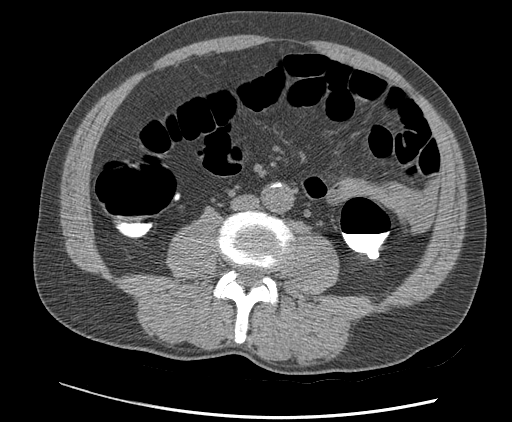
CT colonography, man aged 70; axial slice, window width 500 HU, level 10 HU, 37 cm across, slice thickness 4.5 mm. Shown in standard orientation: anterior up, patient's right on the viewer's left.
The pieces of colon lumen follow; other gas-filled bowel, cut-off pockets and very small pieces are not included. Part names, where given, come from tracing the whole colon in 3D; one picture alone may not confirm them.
In pixels: boxes by their left, top, right and bottom edges, outlines as x,y pairs in turn, points as (x, y).
Position: supine (lying on the back), as the fluid layers on the back side.
Level: about 2 cm above the iliac crests. The open lumen of the colon shows in 6 places.
Ascending colon, on the patient's right, at outline (144,167,168,171,173,178,174,189,168,202,144,221,148,227,143,234,132,237,121,230,107,207,107,200,99,197,97,181,102,173,128,170,137,175,143,174): 3.6 cm wide, fluid fills about 20%, contrast-tagged, about 780 HU, up to 19 mm deep, fluid at (l=112, t=212, r=155, b=237). Cecum, on the patient's right, at (l=141, t=123, r=168, b=151): 1.6 cm wide, filled with gas. Transverse colon, on the patient's right, at (l=170, t=120, r=179, b=138): 0.5 cm wide, gas only. Transverse colon, on the patient's right, at (l=178, t=99, r=213, b=138): 1.7 cm wide, filled with gas. Transverse colon, near the midline, at (l=209, t=95, r=233, b=124): 1.5 cm wide, gas only. Descending colon, on the patient's left, at (l=341, t=198, r=388, b=258): 3.1 cm wide, 35% of it is fluid, tagged (1260 HU), up to 20 mm deep, fluid at (l=343, t=231, r=386, b=258).
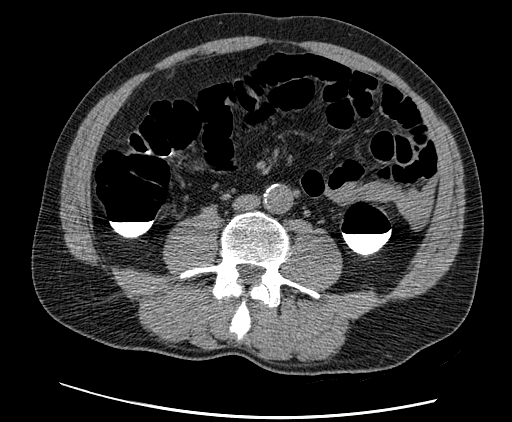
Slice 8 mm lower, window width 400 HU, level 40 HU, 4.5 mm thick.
5 separate pieces of colon lumen.
Ascending colon near the cecum, on the patient's right, at outline (111,152,125,158,132,155,154,158,163,162,168,170,168,176,162,182,137,172,129,163,125,165,131,178,158,187,148,190,148,196,156,207,151,223,136,236,125,236,115,230,107,206,97,191,100,188,106,194,110,189,111,180,97,180,96,173,101,165,116,166,117,160,106,157): 3.2 cm wide, 15% of it is fluid, tagged bright, near 1200 HU, up to 13 mm deep, fluid at (l=111, t=219, r=151, b=236). Cecum near the ascending colon, on the patient's right, at (l=131, t=134, r=145, b=150): 0.6 cm wide, gas-filled, no fluid. Cecum, on the patient's right, at outline (147,117,150,119,155,126,156,130,162,137,167,146,168,153,162,154,155,151,150,141,142,131,140,127): 1.0 cm wide, filled with gas. Cecum, on the patient's right, at outline (162,102,168,103,169,109,172,112,175,110,177,103,183,103,194,111,198,120,197,131,185,144,175,145,152,113,152,106,155,103): 2.3 cm wide, gas-filled, no fluid. Descending colon, on the patient's left, at (l=343, t=214, r=390, b=253): 2.5 cm wide, fluid fills about 55%, tagged bright, near 1180 HU, up to 18 mm deep, fluid at (l=343, t=229, r=390, b=253).
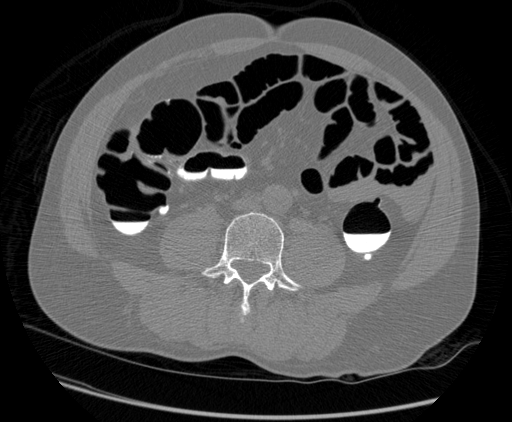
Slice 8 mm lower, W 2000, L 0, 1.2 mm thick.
The open lumen of the colon shows in 4 places.
Ascending colon near the cecum, on the patient's right, at outline (104,154,117,158,121,163,134,157,144,167,169,180,166,189,135,180,142,194,152,196,159,193,165,197,164,204,138,211,149,218,145,227,135,234,125,234,113,224,111,211,137,213,138,210,107,201,105,191,97,182,97,176,106,173,98,164): 2.4 cm wide, fluid fills about 15%, contrast-tagged, about 1180 HU, up to 12 mm deep, fluid at (l=113, t=219, r=147, b=235). Cecum near the ascending colon, on the patient's right, at (l=108, t=131, r=127, b=152): 1.2 cm wide, gas-filled, no fluid. Cecum, on the patient's right, at (l=137, t=100, r=201, b=154): 3.3 cm wide, gas, with bright residue at its wall. Descending colon, on the patient's left, at (l=344, t=199, r=389, b=259): 3.3 cm wide, about 45% fluid, contrast-tagged, about 1230 HU, up to 22 mm deep, fluid at (l=344, t=230, r=389, b=259).